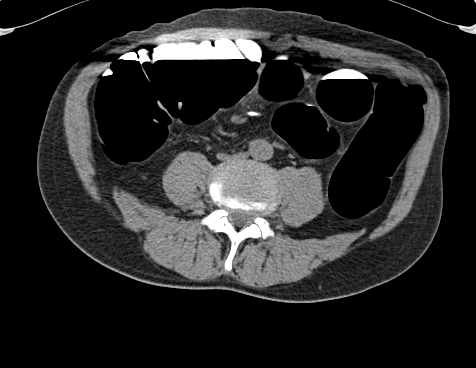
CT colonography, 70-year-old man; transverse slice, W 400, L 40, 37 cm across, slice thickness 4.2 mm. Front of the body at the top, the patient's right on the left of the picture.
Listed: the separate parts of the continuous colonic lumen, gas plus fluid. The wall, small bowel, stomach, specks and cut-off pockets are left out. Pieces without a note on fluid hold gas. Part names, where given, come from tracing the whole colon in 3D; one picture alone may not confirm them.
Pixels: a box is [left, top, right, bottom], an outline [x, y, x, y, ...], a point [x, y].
The fluid lies against the front wall of the bowel, so the patient is prone.
Height: about 1 cm above the iliac crests. Colon lumen: 5 pieces.
1. Colonic loop, on the patient's right: outline [221, 39, 249, 41, 259, 49, 257, 65, 251, 65, 255, 81, 238, 99, 218, 106, 197, 122, 189, 122, 182, 117, 182, 100, 175, 102, 173, 115, 157, 95, 155, 105, 169, 120, 162, 121, 154, 115, 150, 120, 165, 128, 166, 133, 158, 146, 137, 160, 129, 159, 104, 140, 96, 108, 97, 93, 102, 75, 108, 70, 115, 74, 111, 66, 114, 62, 130, 52, 151, 53, 163, 44, 197, 45, 206, 40, 213, 44]; 5.1 cm wide; about 20% fluid, tagged (840 HU), up to 22 mm deep, fluid at [120, 39, 259, 66] and [102, 70, 112, 77].
2. Colonic loop, on the patient's left: [261, 58, 301, 98]; 2.7 cm wide.
3. Colonic loop, on the patient's left: [274, 105, 336, 157]; 3.3 cm wide.
4. Colonic loop, on the patient's left: [318, 70, 371, 120]; 3.9 cm wide; about 15% fluid, tagged (940 HU), up to 9 mm deep, fluid at [324, 70, 365, 80].
5. Colonic loop, on the patient's left: outline [385, 81, 397, 83, 414, 96, 421, 108, 420, 127, 391, 174, 383, 175, 388, 184, 382, 199, 362, 214, 347, 216, 331, 202, 331, 180, 375, 112, 377, 89]; 4.2 cm wide.